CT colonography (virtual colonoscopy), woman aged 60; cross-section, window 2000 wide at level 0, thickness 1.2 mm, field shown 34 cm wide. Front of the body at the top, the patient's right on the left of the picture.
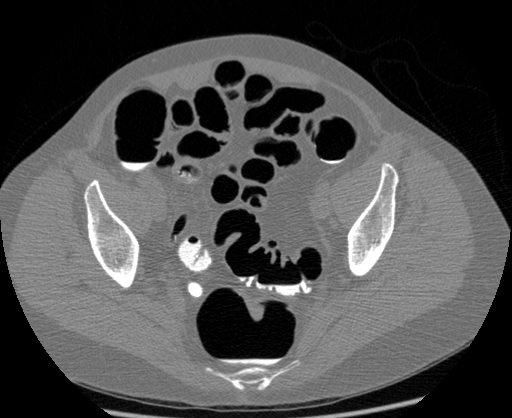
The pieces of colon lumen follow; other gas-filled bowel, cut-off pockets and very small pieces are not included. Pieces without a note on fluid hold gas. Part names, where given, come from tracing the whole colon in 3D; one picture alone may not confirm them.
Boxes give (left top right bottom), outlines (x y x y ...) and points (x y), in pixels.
Patient supine: fluid settles along the posterior wall.
The slice lies about 10 cm below the iliac crests. The open lumen of the colon shows in 4 places.
1. Cecum, on the patient's right: (116 90 165 170); 3.1 cm wide; about 5% fluid, tagged bright, near 1120 HU, up to 8 mm deep, fluid at (120 159 150 170).
2. Rectum near the sigmoid colon, near the midline: (197 288 294 365); 3.6 cm wide; 5% of it is fluid, tagged bright, near 840 HU, up to 7 mm deep, fluid at (218 356 282 365).
3. Sigmoid colon, near the midline: outline (240 209 253 215 259 228 258 240 247 249 249 254 261 247 265 255 270 253 269 263 272 265 277 259 277 251 282 269 289 261 296 265 305 249 317 252 320 272 311 279 307 292 282 294 253 284 248 286 238 278 227 262 226 253 242 232 231 232 222 243 216 243 215 235 222 215); 2.1 cm wide; about 15% fluid, contrast-tagged, about 920 HU, fluid at outline (255 274 255 280 257 282 258 281 265 284 278 282 294 284 300 280 301 281 305 279 306 277 308 279 311 279 311 283 307 292 299 291 294 294 288 295 279 293 274 289 259 288 253 284 248 286 238 278 238 276 251 276).
4. Sigmoid colon, on the patient's left: (315 118 354 159); 2.3 cm wide; gas, with bright residue at its wall.